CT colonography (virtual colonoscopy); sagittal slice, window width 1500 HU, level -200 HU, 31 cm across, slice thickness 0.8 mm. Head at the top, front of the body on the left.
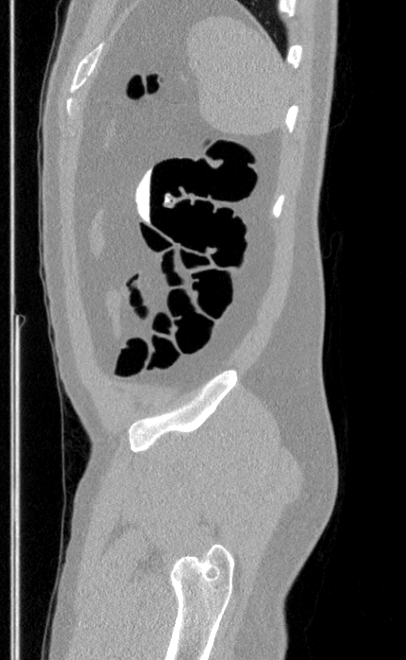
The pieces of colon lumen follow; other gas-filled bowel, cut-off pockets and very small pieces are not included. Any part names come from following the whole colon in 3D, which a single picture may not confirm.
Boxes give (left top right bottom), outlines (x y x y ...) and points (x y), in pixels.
Patient prone (face down): fluid settles along the front wall.
The plane lies 12 cm left of the midline. Colon lumen: 3 pieces.
1. Splenic flexure: (127 75 143 98); 1.1 cm wide; filled with gas.
2. Descending colon: outline (217 141 237 144 252 156 253 161 246 165 256 179 248 194 235 201 219 200 209 193 205 196 188 192 179 185 180 194 166 191 161 206 172 209 188 199 191 206 196 201 210 203 212 213 221 208 232 210 231 218 238 218 245 229 245 246 237 265 217 264 212 257 218 250 216 246 207 245 200 252 175 241 143 219 136 201 137 188 146 172 160 162 202 159 211 169 219 168 224 160 207 153); 3.3 cm wide; fluid fills about 5%, tagged (680 HU), up to 14 mm deep, fluid at (136 170 153 222).
3. Splenic flexure: (147 75 157 91); 0.7 cm wide; no fluid.